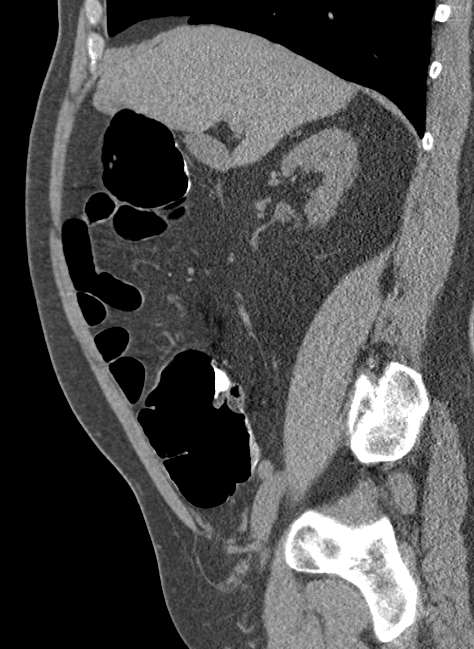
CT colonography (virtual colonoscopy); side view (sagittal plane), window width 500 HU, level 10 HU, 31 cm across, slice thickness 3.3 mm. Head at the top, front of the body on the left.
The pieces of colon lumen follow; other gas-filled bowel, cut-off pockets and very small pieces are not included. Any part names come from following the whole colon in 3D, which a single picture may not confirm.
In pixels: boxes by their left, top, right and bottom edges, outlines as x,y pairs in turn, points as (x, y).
The fluid lies against the posterior wall of the bowel, so the patient is supine (lying on the back).
The plane lies 6 cm right of the midline. Colon lumen: 3 pieces.
Colon at (l=104, t=112, r=189, b=206): 4.2 cm wide, almost all gas. Colon at outline (181,363,209,368,213,363,225,374,228,387,212,396,209,404,218,411,225,403,229,411,243,416,257,448,258,471,234,481,231,494,227,491,223,501,211,506,190,501,165,464,190,452,182,450,170,456,164,451,161,456,139,420,143,410,157,410,156,405,148,404,148,399,162,381,165,369): 4.3 cm wide, about 5% fluid, near 100 HU, fluid at (l=211, t=363, r=229, b=396) and (l=242, t=418, r=259, b=474). Colon at (l=179, t=351, r=206, b=360): 0.6 cm wide, no fluid.